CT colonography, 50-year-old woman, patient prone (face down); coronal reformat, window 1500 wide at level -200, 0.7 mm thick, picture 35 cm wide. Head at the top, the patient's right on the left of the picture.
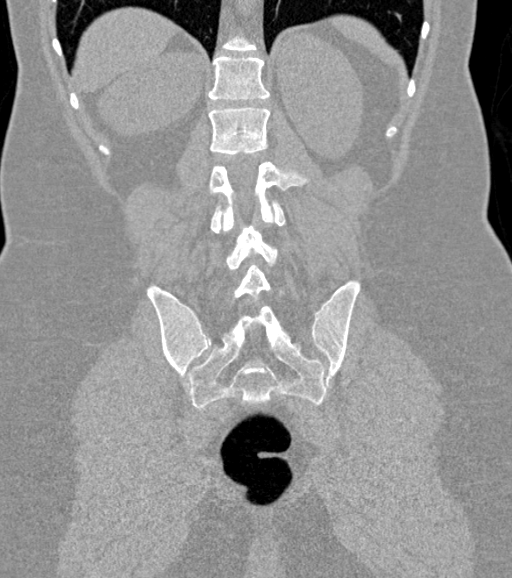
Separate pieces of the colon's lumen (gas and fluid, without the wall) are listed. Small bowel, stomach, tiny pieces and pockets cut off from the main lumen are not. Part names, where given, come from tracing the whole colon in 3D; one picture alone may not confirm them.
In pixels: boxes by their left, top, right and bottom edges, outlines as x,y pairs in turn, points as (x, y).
Colon lumen: one piece.
1. Rectum near the sigmoid colon, near the midline: (l=221, t=415, r=291, b=504); 2.7 cm wide; no fluid.